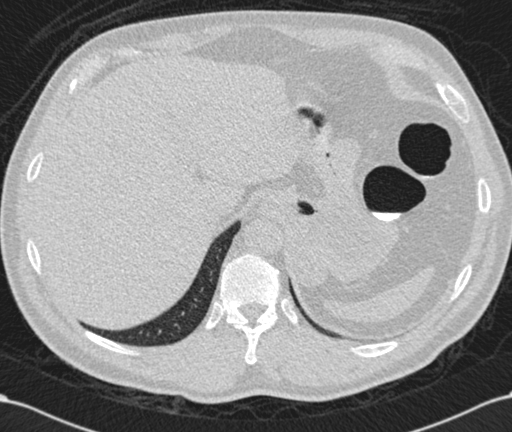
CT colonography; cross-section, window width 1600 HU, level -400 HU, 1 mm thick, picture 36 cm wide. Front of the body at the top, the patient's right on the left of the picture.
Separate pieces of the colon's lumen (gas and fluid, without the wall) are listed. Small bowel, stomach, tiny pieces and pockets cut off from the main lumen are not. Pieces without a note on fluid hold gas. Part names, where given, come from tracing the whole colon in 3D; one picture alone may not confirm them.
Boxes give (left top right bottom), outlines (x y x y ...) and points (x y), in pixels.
The fluid lies against the posterior wall of the bowel, so the patient is supine.
Height: about 19 cm above the top of the iliac crests. Colon lumen: 2 pieces.
1. Descending colon near the splenic flexure, on the patient's left: (364 166 424 220); 3.4 cm wide; 10% of it is fluid, contrast-tagged, about 1040 HU, up to 8 mm deep, fluid at (372 210 401 220).
2. Splenic flexure, on the patient's left: (399 124 450 174); 3.3 cm wide.
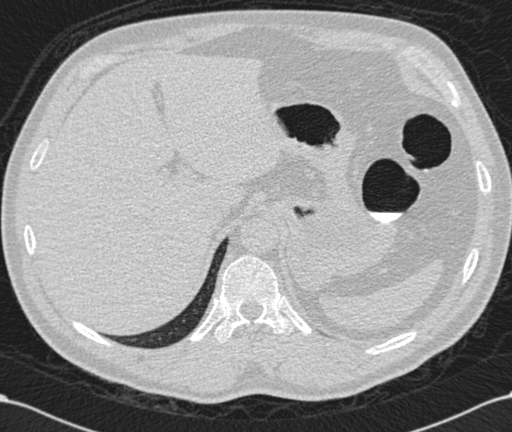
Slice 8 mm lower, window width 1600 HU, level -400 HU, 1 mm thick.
The open lumen of the colon shows in 2 places.
1. Descending colon near the splenic flexure, on the patient's left: (363 159 418 222); 3.4 cm wide; about 10% fluid, tagged (1080 HU), up to 9 mm deep, fluid at (369 210 401 222).
2. Splenic flexure running into the transverse colon, on the patient's left: (403 115 450 168); 3.0 cm wide.
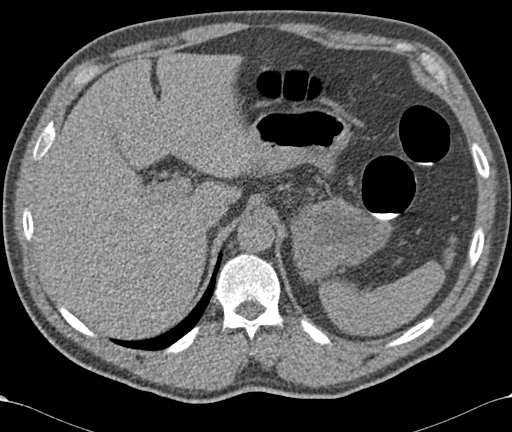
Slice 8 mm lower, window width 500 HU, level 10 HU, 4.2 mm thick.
The open lumen of the colon shows in 4 places.
1. Transverse colon, near the midline: (263 76 279 92); 0.7 cm wide.
2. Transverse colon, on the patient's left: (285 74 306 96); 1.3 cm wide.
3. Descending colon near the splenic flexure, on the patient's left: (363 157 414 218); 3.5 cm wide; about 5% fluid, tagged bright, near 650 HU, up to 6 mm deep, fluid at (372 211 397 218).
4. Splenic flexure running into the transverse colon, on the patient's left: (401 108 447 160); 3.0 cm wide.